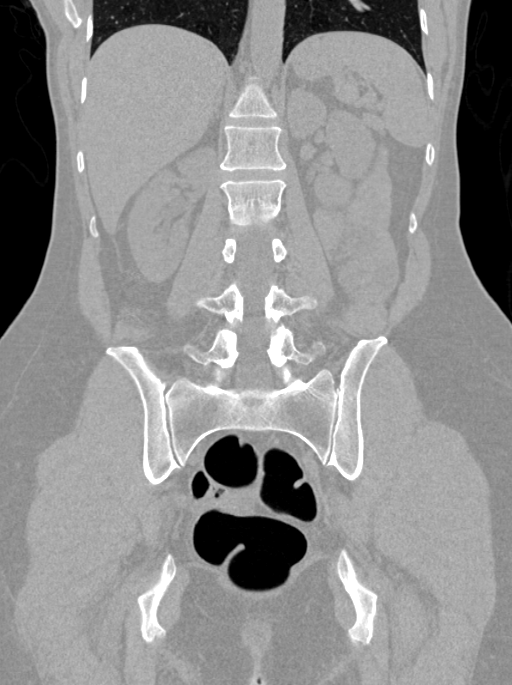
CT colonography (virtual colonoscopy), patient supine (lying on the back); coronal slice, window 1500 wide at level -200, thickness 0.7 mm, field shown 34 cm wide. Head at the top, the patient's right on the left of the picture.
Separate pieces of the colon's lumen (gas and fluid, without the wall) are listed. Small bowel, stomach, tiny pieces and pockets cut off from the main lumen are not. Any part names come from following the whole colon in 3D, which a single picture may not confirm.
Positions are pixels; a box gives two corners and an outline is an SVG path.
3 separate pieces of colon lumen.
| Part | Side | Place | Width | Content |
| --- | --- | --- | --- | --- |
| rectum near the sigmoid colon | across the midline | x1=194 y1=511 x2=306 y2=588 | 3.5 cm | filled with gas |
| sigmoid colon | near the midline | x1=205 y1=436 x2=256 y2=486 | 2.7 cm | filled with gas |
| sigmoid colon | near the midline | outline M274 449L291 456L301 471V477L294 481L292 488L296 490L305 483L310 487L315 504V514L310 520H303L285 510L273 508L263 500L261 492L266 474L265 455Z | 2.2 cm | gas-filled, no fluid |